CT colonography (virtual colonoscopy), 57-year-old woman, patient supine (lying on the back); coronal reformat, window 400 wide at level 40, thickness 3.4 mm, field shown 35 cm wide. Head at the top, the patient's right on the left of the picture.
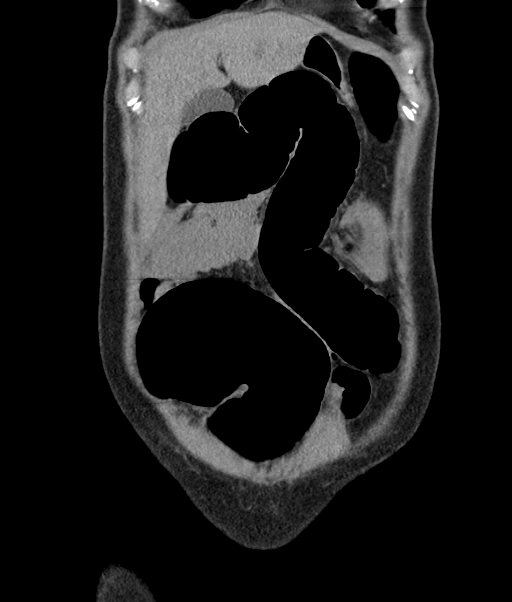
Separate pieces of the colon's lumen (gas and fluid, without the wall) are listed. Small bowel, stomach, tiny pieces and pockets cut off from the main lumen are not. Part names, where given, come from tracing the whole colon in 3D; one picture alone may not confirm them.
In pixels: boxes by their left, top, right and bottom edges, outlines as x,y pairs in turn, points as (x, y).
3 separate pieces of colon lumen.
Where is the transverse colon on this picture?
Across the midline, outline (298,71,327,85,350,117,357,141,344,195,317,243,301,251,318,249,338,273,351,275,363,292,392,308,397,350,385,369,344,359,283,298,262,265,260,240,270,201,296,156,303,125,297,126,275,181,260,190,192,200,170,188,175,145,183,135,192,137,190,128,199,118,224,112,249,135,242,104,257,90,269,90,275,78), 5.0 cm wide, gas only; splenic flexure running into the transverse colon, on the patient's left, (l=352, t=55, r=394, b=129), 2.6 cm wide, no fluid.
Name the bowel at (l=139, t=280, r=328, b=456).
Ascending colon near the cecum, 7.8 cm wide, filled with gas.